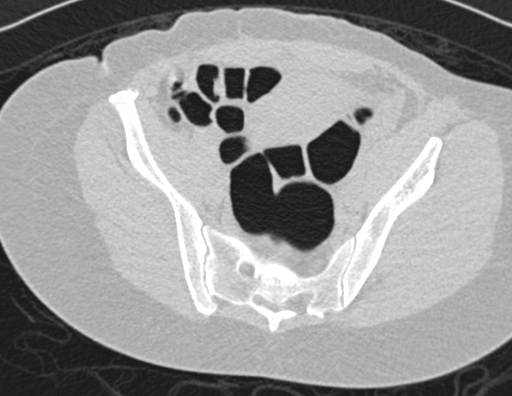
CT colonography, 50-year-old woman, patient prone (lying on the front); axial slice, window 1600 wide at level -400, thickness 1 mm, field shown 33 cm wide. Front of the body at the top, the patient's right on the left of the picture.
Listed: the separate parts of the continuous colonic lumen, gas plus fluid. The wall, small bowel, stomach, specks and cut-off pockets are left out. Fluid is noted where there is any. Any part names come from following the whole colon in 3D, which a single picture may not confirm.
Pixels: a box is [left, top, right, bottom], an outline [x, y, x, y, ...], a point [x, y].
Level: about 8 cm below the top of the iliac crests. 2 separate pieces of colon lumen.
| Part | Side | Place | Width |
| --- | --- | --- | --- |
| sigmoid colon near the rectum | on the patient's left | [231, 146, 333, 248] | 3.8 cm |
| sigmoid colon | on the patient's left | [307, 121, 359, 182] | 2.9 cm |